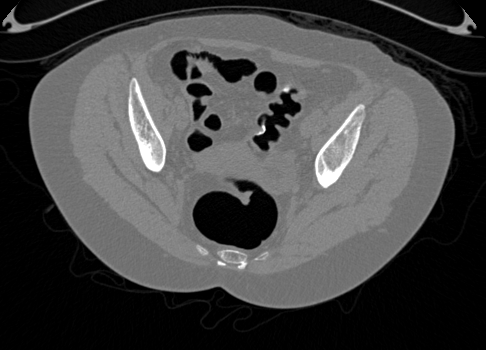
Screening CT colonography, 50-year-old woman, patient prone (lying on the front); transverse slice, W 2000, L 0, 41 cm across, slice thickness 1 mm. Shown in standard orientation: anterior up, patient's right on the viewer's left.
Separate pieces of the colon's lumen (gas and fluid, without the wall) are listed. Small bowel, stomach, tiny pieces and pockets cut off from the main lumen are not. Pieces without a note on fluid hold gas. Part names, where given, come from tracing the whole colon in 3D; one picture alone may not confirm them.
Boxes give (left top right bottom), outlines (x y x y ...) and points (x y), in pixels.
Height: about 10 cm below the top of the iliac crests. The open lumen of the colon shows in 2 places.
| Part | Side | Place | Width | Content |
| --- | --- | --- | --- | --- |
| colonic loop | across the midline | (193 181 276 248) | 4.0 cm | gas |
| colonic loop | on the patient's left | outline (291 90 295 91 291 91 289 93 289 97 295 103 299 104 299 110 293 115 285 112 283 116 288 121 288 124 283 126 278 123 274 123 273 126 278 133 276 139 268 139 268 147 266 149 261 148 254 140 254 137 260 136 266 131 267 119 265 115 272 116 274 114 270 108 270 104 282 105 283 100 281 95 284 93 288 94) | 1.1 cm | gas-filled; some tagged residue lies along the wall |